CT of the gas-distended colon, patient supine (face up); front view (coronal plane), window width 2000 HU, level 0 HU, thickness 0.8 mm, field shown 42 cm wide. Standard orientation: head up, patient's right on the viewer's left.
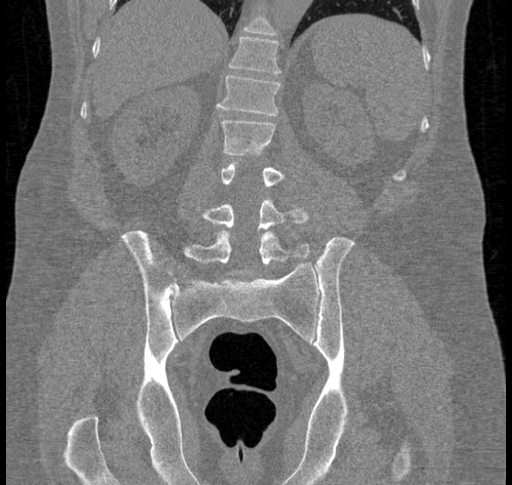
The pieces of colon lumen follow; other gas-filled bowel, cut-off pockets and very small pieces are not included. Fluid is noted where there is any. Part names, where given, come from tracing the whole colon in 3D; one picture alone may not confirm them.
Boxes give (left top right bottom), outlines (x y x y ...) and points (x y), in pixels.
Colon lumen: 2 pieces.
1. Rectum, near the midline: (205 388 274 446); 3.9 cm wide.
2. Rectum, near the midline: (209 333 276 390); 3.1 cm wide.